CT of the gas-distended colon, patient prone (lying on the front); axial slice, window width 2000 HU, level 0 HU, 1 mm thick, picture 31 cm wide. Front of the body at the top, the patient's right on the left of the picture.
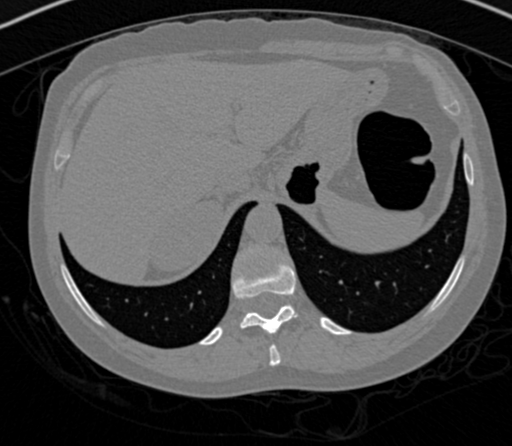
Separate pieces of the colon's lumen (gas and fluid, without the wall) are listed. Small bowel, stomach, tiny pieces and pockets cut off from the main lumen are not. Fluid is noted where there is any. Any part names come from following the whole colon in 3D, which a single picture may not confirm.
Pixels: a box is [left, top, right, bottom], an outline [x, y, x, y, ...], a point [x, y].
The slice lies about 14 cm above the top of the iliac crests. Colon lumen: one piece.
| Part | Side | Place | Width |
| --- | --- | --- | --- |
| splenic flexure | on the patient's left | [358, 112, 434, 209] | 3.4 cm |
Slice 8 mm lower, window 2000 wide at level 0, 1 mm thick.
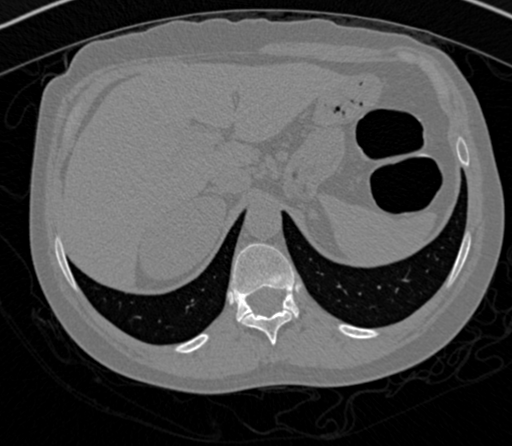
The open lumen of the colon shows in 2 places.
| Part | Side | Place | Width |
| --- | --- | --- | --- |
| splenic flexure | on the patient's left | [356, 110, 422, 158] | 2.9 cm |
| splenic flexure | on the patient's left | [371, 158, 441, 212] | 3.1 cm |
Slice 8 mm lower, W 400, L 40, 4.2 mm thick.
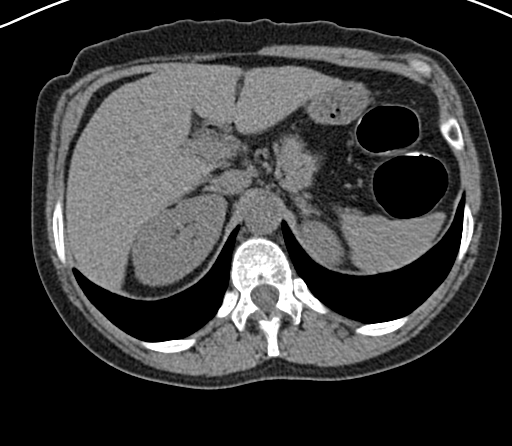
2 separate pieces of colon lumen.
| Part | Side | Place | Width |
| --- | --- | --- | --- |
| splenic flexure | on the patient's left | [358, 108, 416, 150] | 2.5 cm |
| descending colon near the splenic flexure | on the patient's left | [375, 156, 446, 216] | 3.6 cm |